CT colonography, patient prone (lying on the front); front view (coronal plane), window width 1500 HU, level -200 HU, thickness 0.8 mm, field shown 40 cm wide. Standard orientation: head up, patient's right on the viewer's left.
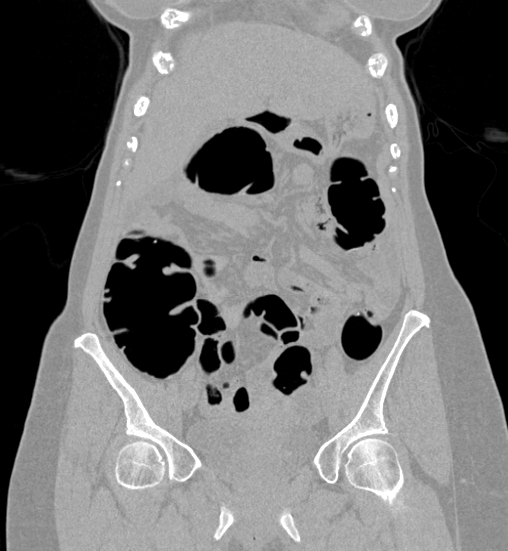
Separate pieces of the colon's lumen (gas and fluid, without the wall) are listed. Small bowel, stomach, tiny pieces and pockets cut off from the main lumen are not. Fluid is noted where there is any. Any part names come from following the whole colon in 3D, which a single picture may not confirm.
Pixels: a box is [left, top, right, bottom], an outline [x, y, x, y, ...], a point [x, y].
Colon lumen: 6 pieces.
1. Cecum, on the patient's right: [104, 237, 197, 377]; 4.8 cm wide.
2. Transverse colon near the hepatic flexure, near the midline: [186, 127, 273, 194]; 4.5 cm wide.
3. Transverse colon, near the midline: [222, 342, 233, 363]; 0.9 cm wide.
4. Sigmoid colon, near the midline: [274, 346, 310, 393]; 2.1 cm wide.
5. Transverse colon, on the patient's left: [328, 158, 384, 249]; 3.3 cm wide.
6. Junction of the sigmoid and descending colon, on the patient's left: [342, 316, 381, 358]; 2.8 cm wide.